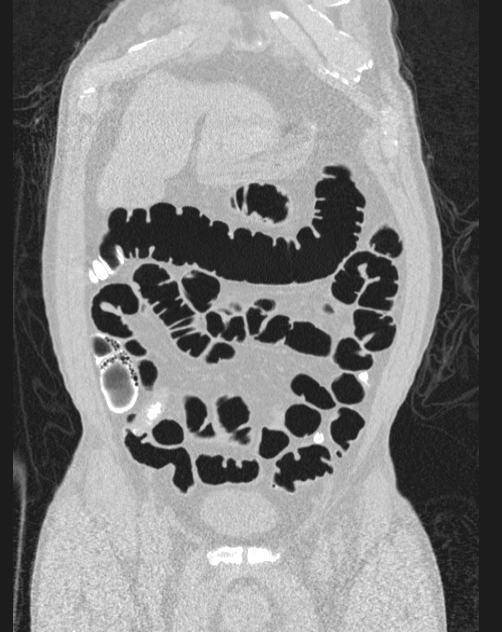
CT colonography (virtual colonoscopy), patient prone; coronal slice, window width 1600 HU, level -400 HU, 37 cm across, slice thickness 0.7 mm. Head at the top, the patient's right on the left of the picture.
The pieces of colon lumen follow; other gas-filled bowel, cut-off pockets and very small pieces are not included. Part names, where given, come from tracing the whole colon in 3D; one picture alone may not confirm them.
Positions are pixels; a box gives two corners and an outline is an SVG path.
6 separate pieces of colon lumen.
1. Transverse colon, across the midline: outline M327 167L347 170L364 204L355 206L362 220L354 222L360 228L352 233L354 248L325 276L276 284L226 278L195 261L158 260L152 257L153 244L145 257H139L137 246L134 256L129 250L126 257L119 244L123 261L115 270L96 282L89 276L118 208L126 211V222L135 209H143L149 223L150 208L159 203L173 206L177 216L191 207L209 226L226 224L230 239L244 229L252 237H270L273 247L283 238L288 248L291 242L299 250L301 229L321 236L312 222L323 218L315 206L326 199L316 196L318 182L336 178Z; 3.5 cm wide; 5% of it is fluid, tagged bright, near 800 HU, fluid at x1=89 y1=245 x2=123 y2=282.
2. Cecum, on the patient's right: outline M96 334H102L106 339L116 342V350L126 355L130 361L126 362L131 366L132 374L136 376L135 399L132 406L122 412L113 411L108 407L101 388L100 371L105 365L97 364L92 352V336Z; 2.6 cm wide; part gas, part fluid.
3. Sigmoid colon, near the midline: x1=218 y1=397 x2=248 y2=431; 2.0 cm wide; filled with gas.
4. Sigmoid colon, near the midline: x1=236 y1=428 x2=249 y2=442; 0.6 cm wide; filled with gas.
5. Sigmoid colon, on the patient's left: outline M311 445H320L327 450L329 457L321 455L319 460L331 468V472L325 470L322 475H315L314 478L294 479L291 482L293 490L287 489L283 484H279L275 480V475L276 473L279 475L281 469L276 463L288 453H292L294 461H299L301 455L298 449L308 448Z; 1.7 cm wide; gas only.
6. Sigmoid colon, on the patient's left: outline M342 408L356 412L363 420V425L358 429L356 436L345 441L348 444L345 449L333 438L331 433V425L341 415L339 410Z; 1.8 cm wide; gas only.